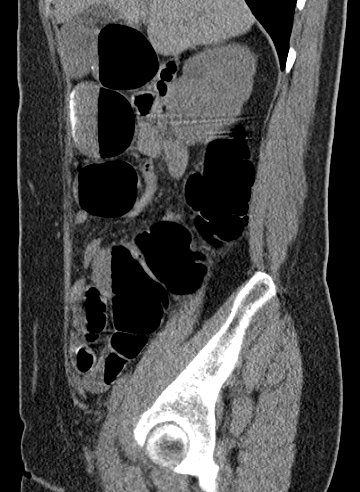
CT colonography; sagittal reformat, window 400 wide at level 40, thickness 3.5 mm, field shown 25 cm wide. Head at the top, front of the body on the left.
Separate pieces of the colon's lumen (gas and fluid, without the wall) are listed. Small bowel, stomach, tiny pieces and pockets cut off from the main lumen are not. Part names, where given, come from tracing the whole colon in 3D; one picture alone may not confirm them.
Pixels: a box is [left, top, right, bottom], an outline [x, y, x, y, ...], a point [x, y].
Patient prone: fluid settles along the front wall.
The plane lies 5 cm right of the midline. The open lumen of the colon shows in 6 places.
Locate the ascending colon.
[187, 141, 252, 238], 3.4 cm wide, filled with gas.
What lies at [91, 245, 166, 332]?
Cecum, 3.0 cm wide, about 20% fluid, not tagged, about 30 HU, up to 17 mm deep, fluid at [91, 245, 114, 292].
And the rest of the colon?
Transverse colon, [69, 82, 132, 155], 4.2 cm wide, fluid fills about 55%, untagged (60 HU), up to 23 mm deep, fluid at [69, 82, 101, 155].
Transverse colon, [72, 162, 135, 215], 3.5 cm wide, about 5% fluid, not tagged, about 0 HU, fluid at [72, 166, 84, 199].
Transverse colon, [81, 25, 156, 87], 3.9 cm wide, fluid fills about 15%, untagged (30 HU), fluid at [81, 25, 106, 65] and [90, 68, 99, 76].
Cecum, outline [162, 223, 188, 233, 187, 250, 192, 256, 191, 262, 202, 265, 196, 283, 190, 288, 171, 288, 165, 280, 156, 275, 151, 268, 149, 257, 138, 244, 145, 233, 150, 236, 153, 228], 2.9 cm wide, no fluid.